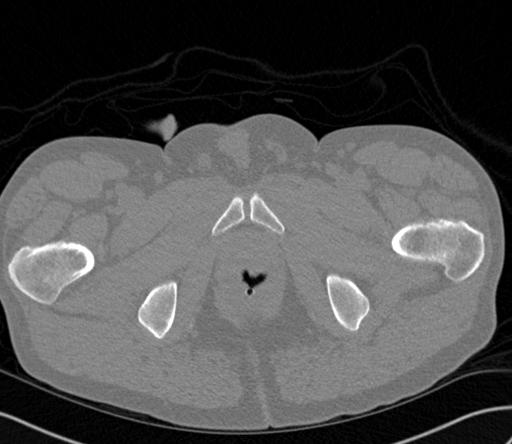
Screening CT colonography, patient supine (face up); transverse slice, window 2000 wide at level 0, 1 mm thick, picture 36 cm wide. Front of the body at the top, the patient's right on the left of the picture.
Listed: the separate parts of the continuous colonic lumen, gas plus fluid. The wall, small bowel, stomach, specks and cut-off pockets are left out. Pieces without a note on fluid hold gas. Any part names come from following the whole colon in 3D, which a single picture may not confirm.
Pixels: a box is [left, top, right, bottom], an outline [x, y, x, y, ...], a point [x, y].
Height: about 18 cm below the iliac crests. The open lumen of the colon shows in one place.
1. Rectum, near the midline: [244, 272, 263, 286]; 0.5 cm wide.